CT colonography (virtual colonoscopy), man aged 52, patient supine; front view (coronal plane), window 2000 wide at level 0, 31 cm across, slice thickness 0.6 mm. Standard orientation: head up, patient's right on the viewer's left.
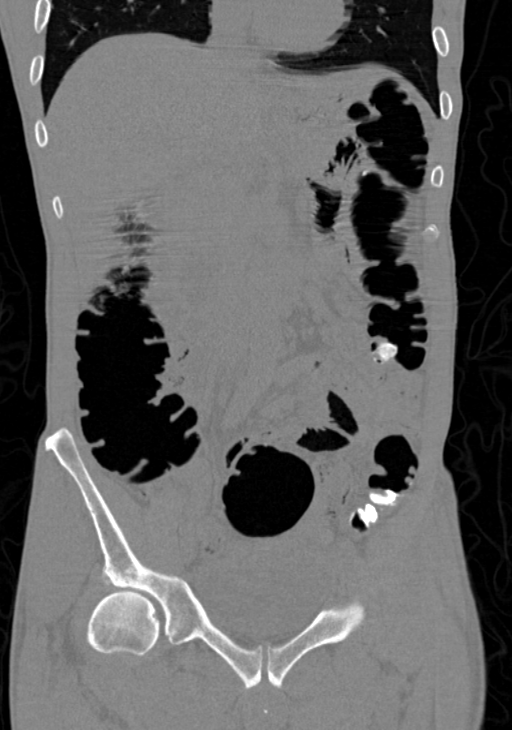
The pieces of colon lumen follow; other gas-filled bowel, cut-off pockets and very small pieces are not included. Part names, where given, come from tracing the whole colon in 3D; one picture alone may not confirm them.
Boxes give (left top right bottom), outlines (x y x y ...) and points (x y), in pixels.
Colon lumen: 9 pieces.
1. Ascending colon near the cecum, on the patient's right: outline (133 285 138 285 138 304 163 335 142 342 165 343 168 352 162 371 153 374 160 385 146 403 158 407 165 396 179 396 183 403 168 420 192 408 195 423 183 438 198 439 183 463 168 460 160 475 142 481 132 478 147 458 121 473 93 454 106 442 103 437 90 442 84 434 81 418 90 411 80 406 84 383 76 348 77 336 90 334 78 327 80 314 106 313 103 304 110 296 98 293 107 289 118 299 122 293 132 299 127 293); 4.5 cm wide; gas-filled, no fluid.
2. Ascending colon, on the patient's right: (116 275 146 283); 0.4 cm wide; gas-filled, no fluid.
3. Sigmoid colon, near the midline: (223 446 313 536); 4.5 cm wide; gas only.
4. Left colic (splenic) flexure, on the patient's left: (349 103 368 118); 0.8 cm wide; filled with gas.
5. Transverse colon, on the patient's left: outline (371 173 382 189 399 193 403 205 387 231 400 245 387 247 397 250 394 265 412 266 417 279 416 287 403 293 408 304 420 302 421 312 412 317 425 321 408 327 426 332 424 341 410 342 424 351 411 369 395 359 396 343 372 348 389 339 368 331 374 305 401 307 393 296 371 294 364 283 364 272 381 261 364 253 352 214 360 181); 2.5 cm wide; under 5% fluid, contrast-tagged, about 590 HU, fluid at (373 340 395 346).
6. Sigmoid colon, on the patient's left: (353 506 377 528); 1.1 cm wide; 75% of it is fluid, tagged bright, near 1760 HU, fluid at (357 506 377 524).
7. Descending colon running into the left colic (splenic) flexure, on the patient's left: outline (385 81 391 81 396 93 405 95 401 103 415 107 419 116 421 136 427 143 427 150 409 158 425 162 414 168 423 169 417 187 402 183 372 157 368 147 382 147 381 138 367 141 357 133 358 125 371 123 382 116 370 99 373 91); 2.6 cm wide; no fluid.
8. Junction of the sigmoid and descending colon, on the patient's left: outline (391 435 399 435 406 441 416 459 416 467 410 464 407 468 408 475 403 478 406 488 394 490 370 487 371 476 383 477 388 474 383 465 376 462 375 450 382 439); 2.0 cm wide; filled with gas.
9. Sigmoid colon near the descending colon, on the patient's left: (372 490 397 503); 0.7 cm wide; fluid-filled, almost no gas, contrast-tagged, about 1230 HU.